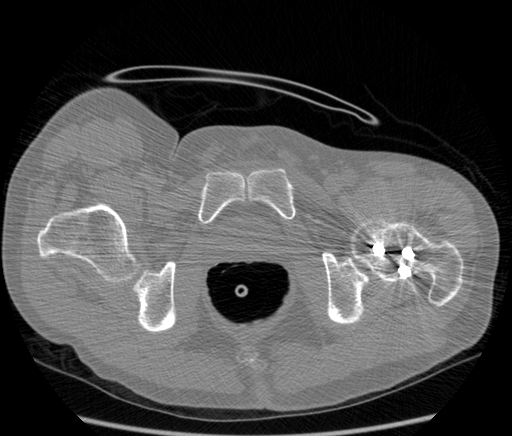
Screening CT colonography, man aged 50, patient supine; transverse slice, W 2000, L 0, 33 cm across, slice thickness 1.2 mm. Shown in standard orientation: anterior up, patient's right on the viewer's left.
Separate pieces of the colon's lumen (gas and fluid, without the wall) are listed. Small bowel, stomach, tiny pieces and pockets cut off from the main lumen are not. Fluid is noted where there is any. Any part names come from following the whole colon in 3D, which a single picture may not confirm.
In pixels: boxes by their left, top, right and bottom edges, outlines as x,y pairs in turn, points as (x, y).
Height: about 17 cm below the iliac crests. The open lumen of the colon shows in one place.
1. Rectum, near the midline: (l=207, t=263, r=288, b=322); 3.6 cm wide.
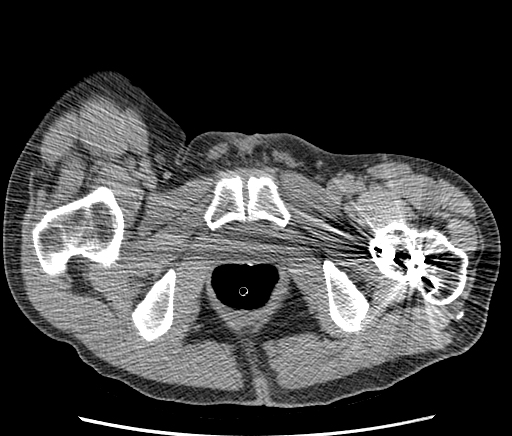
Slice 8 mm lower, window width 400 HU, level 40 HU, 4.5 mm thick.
The open lumen of the colon shows in one place.
1. Rectum, near the midline: (l=214, t=265, r=275, b=306); 2.6 cm wide.
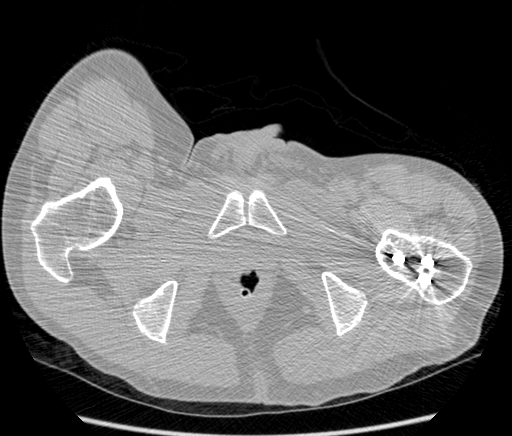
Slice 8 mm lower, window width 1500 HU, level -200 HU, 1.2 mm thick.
Colon lumen: one piece.
1. Rectum, near the midline: (l=241, t=272, r=257, b=291); 0.8 cm wide.